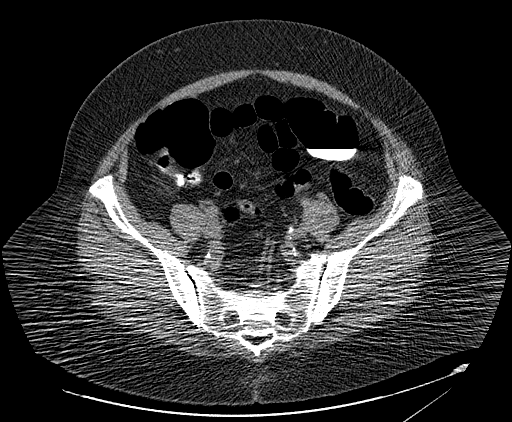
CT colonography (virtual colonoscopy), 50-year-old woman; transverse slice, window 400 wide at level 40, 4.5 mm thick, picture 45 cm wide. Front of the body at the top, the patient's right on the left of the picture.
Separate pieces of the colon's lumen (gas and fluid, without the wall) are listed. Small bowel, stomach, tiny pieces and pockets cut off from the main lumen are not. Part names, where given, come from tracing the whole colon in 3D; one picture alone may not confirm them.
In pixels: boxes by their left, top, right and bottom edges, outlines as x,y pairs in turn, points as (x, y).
Patient supine (face up): fluid settles along the back wall.
Level: about 7 cm below the iliac crests. Colon lumen: 3 pieces.
1. Cecum, on the patient's right: outline (185,100,195,100,205,108,206,127,213,141,210,155,201,163,191,166,183,164,163,142,143,151,136,139,138,129,146,124,149,117,158,111,161,114,167,107); 4.2 cm wide; gas only.
2. Transverse colon, on the patient's left: (l=286, t=100, r=356, b=159); 3.1 cm wide; about 15% fluid, contrast-tagged, about 1280 HU, up to 11 mm deep, fluid at (l=308, t=147, r=354, b=159).
3. Sigmoid colon near the descending colon, on the patient's left: outline (337,176,344,177,348,180,349,184,345,189,346,193,350,193,356,189,359,191,359,196,362,199,369,200,370,207,367,211,348,211,339,204,336,199,334,188,336,186,334,185,334,183); 1.6 cm wide; filled with gas.